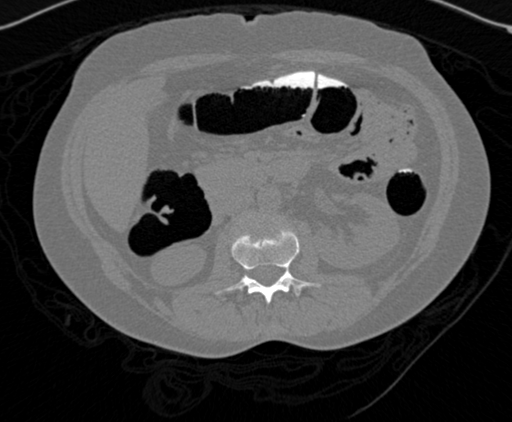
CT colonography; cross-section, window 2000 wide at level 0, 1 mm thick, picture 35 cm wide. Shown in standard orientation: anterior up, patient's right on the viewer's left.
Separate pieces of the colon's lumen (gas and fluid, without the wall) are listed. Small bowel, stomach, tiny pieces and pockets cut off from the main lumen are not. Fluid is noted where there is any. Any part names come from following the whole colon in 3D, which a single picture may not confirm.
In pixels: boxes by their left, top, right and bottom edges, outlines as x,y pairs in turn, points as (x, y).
Patient prone: fluid settles along the front wall.
Height: about 8 cm above the iliac crests. Colon lumen: 4 pieces.
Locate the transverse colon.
On the patient's right, (l=180, t=105, r=192, b=123), 0.8 cm wide; across the midline, (l=196, t=71, r=355, b=133), 3.0 cm wide, fluid fills about 15%, contrast-tagged, about 930 HU, up to 14 mm deep, fluid at (l=243, t=71, r=346, b=90).
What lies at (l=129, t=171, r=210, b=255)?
Hepatic flexure, 2.5 cm wide.
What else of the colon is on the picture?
Descending colon, on the patient's left, (l=387, t=169, r=424, b=214), 2.4 cm wide, 5% of it is fluid, contrast-tagged, about 420 HU, up to 4 mm deep, fluid at (l=399, t=169, r=413, b=174).